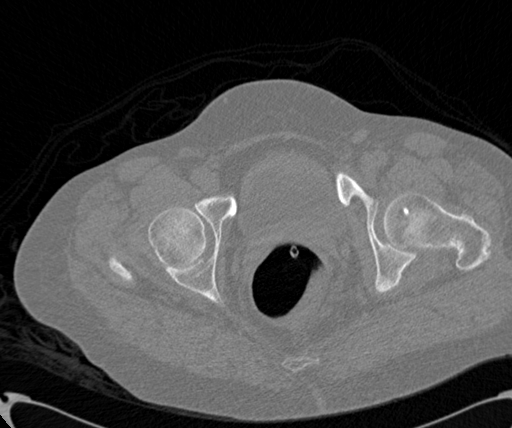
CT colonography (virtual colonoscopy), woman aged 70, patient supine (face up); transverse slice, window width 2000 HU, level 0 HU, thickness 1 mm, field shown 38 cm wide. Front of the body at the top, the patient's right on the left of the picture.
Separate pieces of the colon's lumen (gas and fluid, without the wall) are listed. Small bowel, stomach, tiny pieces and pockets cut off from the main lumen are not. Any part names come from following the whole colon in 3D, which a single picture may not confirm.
In pixels: boxes by their left, top, right and bottom edges, outlines as x,y pairs in turn, points as (x, y).
Height: about 15 cm below the iliac crests. The open lumen of the colon shows in one place.
1. Rectum: (l=253, t=245, r=317, b=316); 3.8 cm wide; filled with gas.